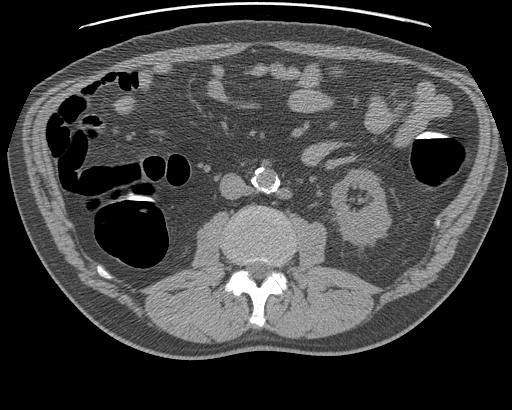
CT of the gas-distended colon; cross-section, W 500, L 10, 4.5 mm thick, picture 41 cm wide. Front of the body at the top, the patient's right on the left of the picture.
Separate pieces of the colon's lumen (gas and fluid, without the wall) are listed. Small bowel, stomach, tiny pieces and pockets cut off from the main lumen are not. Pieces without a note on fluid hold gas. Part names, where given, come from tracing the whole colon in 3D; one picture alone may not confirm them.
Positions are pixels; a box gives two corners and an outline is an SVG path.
Position: prone (lying on the front), as the fluid layers on the anterior side.
Height: about 8 cm above the iliac crests. Colon lumen: 2 pieces.
Ascending colon, on the patient's right, at x1=96 y1=196 x2=167 y2=266: 4.2 cm wide, a little fluid, contrast-tagged, about 660 HU, up to 5 mm deep, fluid at x1=130 y1=196 x2=151 y2=201. Descending colon, on the patient's left, at x1=412 y1=133 x2=462 y2=175: 3.3 cm wide, about 10% fluid, tagged bright, near 660 HU, up to 6 mm deep, fluid at x1=417 y1=133 x2=448 y2=140.